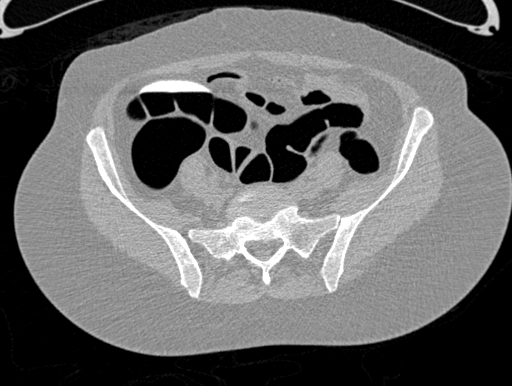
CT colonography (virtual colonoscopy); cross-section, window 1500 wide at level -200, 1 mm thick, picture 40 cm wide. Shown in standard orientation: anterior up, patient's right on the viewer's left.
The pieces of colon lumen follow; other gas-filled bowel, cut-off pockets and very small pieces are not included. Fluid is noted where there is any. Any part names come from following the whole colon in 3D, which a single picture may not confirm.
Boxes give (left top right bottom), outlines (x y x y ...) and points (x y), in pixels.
Patient prone (lying on the front): fluid settles along the front wall.
Level: about 4 cm below the top of the iliac crests. Colon lumen: 4 pieces.
| Part | Side | Place | Width | Content |
| --- | --- | --- | --- | --- |
| sigmoid colon | on the patient's right | (128 99 144 118) | 1.1 cm | gas |
| sigmoid colon | on the patient's right | (132 118 204 188) | 4.0 cm | gas |
| sigmoid colon | on the patient's right | outline (155 82 192 82 201 85 209 90 213 100 221 99 240 108 245 114 245 122 239 130 223 132 213 123 213 107 208 122 205 122 195 114 183 111 173 97 173 110 151 115 140 95 144 86) | 2.3 cm | 20% of it is fluid, tagged (740 HU), up to 9 mm deep, fluid at (141 82 209 93) |
| junction of the sigmoid and descending colon | on the patient's left | (340 132 378 172) | 2.1 cm | gas |